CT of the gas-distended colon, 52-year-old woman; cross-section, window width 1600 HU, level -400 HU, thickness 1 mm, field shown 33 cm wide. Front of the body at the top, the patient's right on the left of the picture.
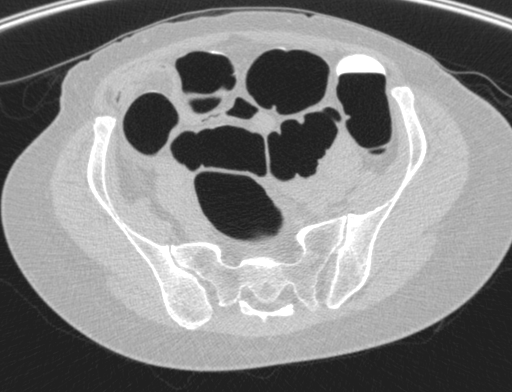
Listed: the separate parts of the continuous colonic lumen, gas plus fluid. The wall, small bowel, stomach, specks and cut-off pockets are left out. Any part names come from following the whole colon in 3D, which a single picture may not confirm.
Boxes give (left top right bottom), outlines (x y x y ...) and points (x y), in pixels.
Position: prone (face down), as the fluid layers on the anterior side.
Height: about 4 cm below the top of the iliac crests. Colon lumen: 8 pieces.
1. Sigmoid colon, on the patient's right: (124 93 176 153); 2.9 cm wide; gas-filled, no fluid.
2. Sigmoid colon, near the midline: (171 126 265 175); 2.7 cm wide; no fluid.
3. Transverse colon, on the patient's right: (176 52 234 92); 2.5 cm wide; no fluid.
4. Transverse colon, on the patient's right: (192 99 218 111); 0.7 cm wide; no fluid.
5. Sigmoid colon, near the midline: (195 172 280 238); 3.8 cm wide; gas only.
6. Transverse colon, near the midline: (247 50 327 113); 3.8 cm wide; filled with gas.
7. Sigmoid colon, on the patient's left: outline (327 108 333 109 339 119 331 118 336 132 329 146 316 159 314 172 306 176 295 172 286 179 276 176 271 170 269 135 274 132 279 136 285 121 294 120 302 125 307 114 323 113); 2.9 cm wide; gas-filled, no fluid.
8. Sigmoid-descending junction, on the patient's left: (337 55 390 147); 2.9 cm wide; about 20% fluid, contrast-tagged, about 810 HU, up to 14 mm deep, fluid at (338 55 384 76).